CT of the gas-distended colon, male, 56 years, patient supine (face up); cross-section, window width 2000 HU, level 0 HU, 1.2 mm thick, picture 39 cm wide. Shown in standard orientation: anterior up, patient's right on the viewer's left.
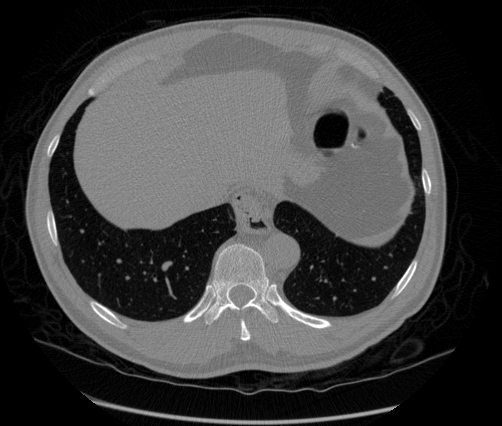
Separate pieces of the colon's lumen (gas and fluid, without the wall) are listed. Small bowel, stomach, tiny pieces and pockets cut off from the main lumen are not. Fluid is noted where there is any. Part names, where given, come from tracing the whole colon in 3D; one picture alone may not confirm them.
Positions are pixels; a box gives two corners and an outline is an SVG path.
Height: about 19 cm above the iliac crests. The open lumen of the colon shows in one place.
1. Left colic (splenic) flexure, on the patient's left: x1=314 y1=114 x2=347 y2=147; 2.4 cm wide.